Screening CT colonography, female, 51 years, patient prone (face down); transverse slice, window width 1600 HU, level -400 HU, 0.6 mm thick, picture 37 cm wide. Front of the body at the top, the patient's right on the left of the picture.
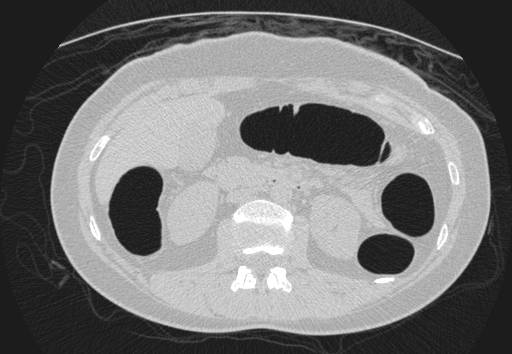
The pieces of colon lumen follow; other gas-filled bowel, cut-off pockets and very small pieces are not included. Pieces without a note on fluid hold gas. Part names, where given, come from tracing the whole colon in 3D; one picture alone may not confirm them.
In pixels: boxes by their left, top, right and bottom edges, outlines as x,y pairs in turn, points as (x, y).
Height: about 11 cm above the iliac crests. Colon lumen: 4 pieces.
1. Right colic (hepatic) flexure, on the patient's right: (l=109, t=167, r=162, b=254); 3.3 cm wide.
2. Transverse colon, on the patient's left: (l=240, t=104, r=383, b=165); 4.1 cm wide.
3. Descending colon, on the patient's left: (l=358, t=234, r=413, b=273); 2.8 cm wide.
4. Transverse colon, on the patient's left: (l=382, t=174, r=433, b=236); 3.6 cm wide.